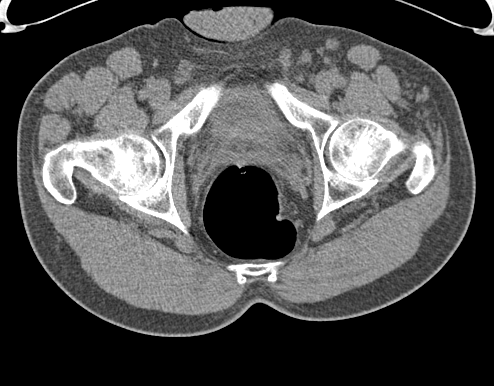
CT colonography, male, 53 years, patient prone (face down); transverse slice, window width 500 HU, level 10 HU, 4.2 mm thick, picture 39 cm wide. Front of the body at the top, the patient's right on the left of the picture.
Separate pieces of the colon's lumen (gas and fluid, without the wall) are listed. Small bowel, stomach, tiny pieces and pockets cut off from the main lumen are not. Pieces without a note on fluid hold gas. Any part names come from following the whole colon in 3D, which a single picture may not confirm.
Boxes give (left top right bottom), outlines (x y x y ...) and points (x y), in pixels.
Height: about 16 cm below the top of the iliac crests. Colon lumen: one piece.
1. Rectum, across the midline: (204 167 294 257); 5.4 cm wide.